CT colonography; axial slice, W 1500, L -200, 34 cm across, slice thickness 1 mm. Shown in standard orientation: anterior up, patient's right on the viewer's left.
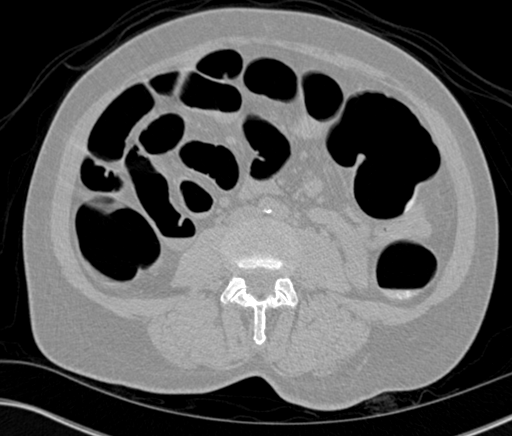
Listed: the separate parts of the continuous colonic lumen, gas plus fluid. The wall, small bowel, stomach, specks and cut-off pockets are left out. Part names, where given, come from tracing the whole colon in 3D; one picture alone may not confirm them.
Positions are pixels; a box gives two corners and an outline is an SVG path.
Patient supine: fluid settles along the back wall.
Height: about 3 cm above the top of the iliac crests. 3 separate pieces of colon lumen.
1. Ascending colon, on the patient's right: x1=76 y1=205 x2=159 y2=280; 4.0 cm wide; gas only.
2. Transverse colon, on the patient's left: outline M365 93L382 94L404 105L428 133L439 155L435 172L414 185L401 213L393 217L368 214L355 197V178L365 154L358 152L353 164L345 166L333 158L327 146L347 102Z; 4.5 cm wide; gas, with bright residue at its wall.
3. Descending colon, on the patient's left: x1=377 y1=243 x2=435 y2=298; 3.4 cm wide; fluid fills about 15%, near 150 HU, up to 8 mm deep, fluid at x1=380 y1=287 x2=420 y2=298.